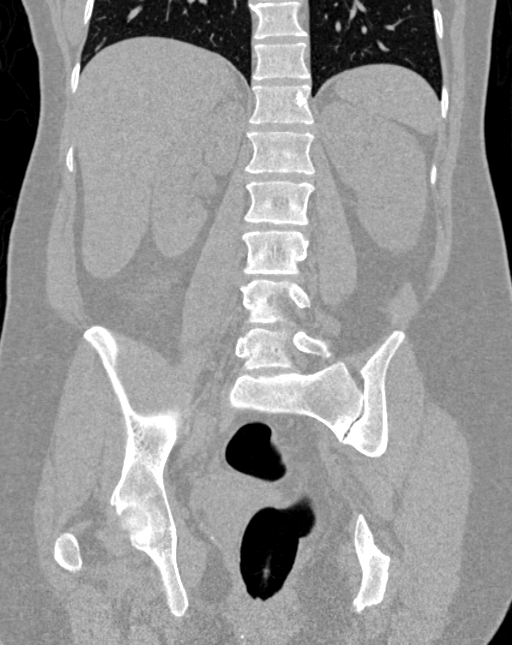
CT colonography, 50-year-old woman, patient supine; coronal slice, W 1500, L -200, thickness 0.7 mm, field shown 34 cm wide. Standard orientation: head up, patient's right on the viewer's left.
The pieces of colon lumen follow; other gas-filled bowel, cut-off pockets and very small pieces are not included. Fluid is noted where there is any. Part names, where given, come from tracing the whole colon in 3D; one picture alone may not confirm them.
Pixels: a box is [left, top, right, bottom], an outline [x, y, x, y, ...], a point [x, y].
Colon lumen: 2 pieces.
1. Rectosigmoid region, near the midline: [226, 423, 284, 479]; 2.9 cm wide.
2. Rectum, near the midline: outline [297, 506, 308, 507, 313, 518, 308, 532, 297, 538, 290, 570, 280, 588, 270, 596, 253, 597, 247, 590, 240, 566, 246, 528, 262, 509, 286, 510]; 3.6 cm wide.